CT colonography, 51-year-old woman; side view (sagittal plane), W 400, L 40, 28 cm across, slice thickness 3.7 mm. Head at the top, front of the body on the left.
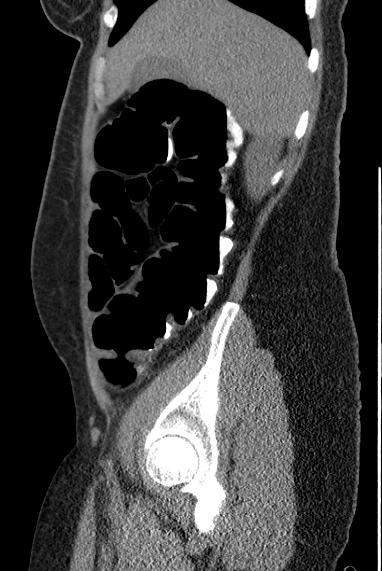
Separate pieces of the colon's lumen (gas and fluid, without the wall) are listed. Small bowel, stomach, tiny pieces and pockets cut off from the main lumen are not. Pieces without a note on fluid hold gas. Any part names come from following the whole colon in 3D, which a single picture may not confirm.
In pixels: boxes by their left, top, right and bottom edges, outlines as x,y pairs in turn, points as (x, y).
The fluid lies against the back wall of the bowel, so the patient is supine.
The plane lies 8 cm right of the midline. The open lumen of the colon shows in 2 places.
1. Hepatic flexure running into the ascending colon: outline (161,81,206,95,228,109,241,128,232,163,225,165,224,153,215,168,224,177,215,191,232,206,232,224,218,233,232,245,222,272,203,275,216,284,207,304,189,304,181,321,168,310,163,332,151,346,119,352,97,345,96,321,113,314,116,297,137,300,147,283,145,264,163,260,163,251,174,254,183,244,164,238,169,215,177,207,200,211,177,196,182,184,198,182,182,164,201,158,195,151,178,154,179,113,158,123,171,141,169,160,128,171,97,158,102,131,125,110,138,114,129,101); 4.0 cm wide; fluid fills about 10%, tagged (200 HU), up to 15 mm deep, fluid at (l=223, t=109, r=242, b=165), (l=165, t=140, r=172, b=160), (l=217, t=173, r=224, b=183), (l=222, t=197, r=232, b=230), (l=216, t=235, r=232, b=273) and (l=202, t=278, r=216, b=305).
2. Cecum: (l=102, t=362, r=133, b=379); 1.2 cm wide.